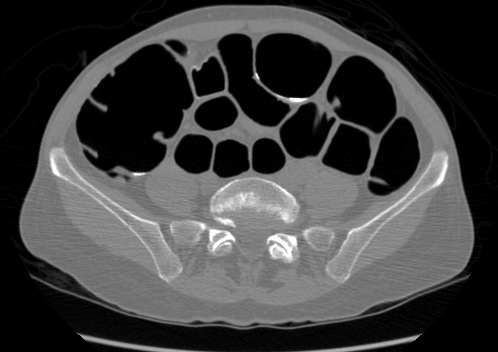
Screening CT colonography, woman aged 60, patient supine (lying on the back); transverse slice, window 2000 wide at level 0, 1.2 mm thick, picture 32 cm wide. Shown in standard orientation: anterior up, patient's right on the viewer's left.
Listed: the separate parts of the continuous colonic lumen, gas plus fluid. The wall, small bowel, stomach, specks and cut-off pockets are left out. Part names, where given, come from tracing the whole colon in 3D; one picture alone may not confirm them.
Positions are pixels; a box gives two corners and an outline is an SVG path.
Height: about 2 cm below the iliac crests. The open lumen of the colon shows in 7 places.
1. Cecum near the ascending colon, on the patient's right: x1=77 y1=44 x2=192 y2=171; 4.9 cm wide; gas, with bright residue at its wall.
2. Cecum, on the patient's right: x1=167 y1=41 x2=185 y2=53; 0.6 cm wide; no fluid.
3. Transverse colon, on the patient's left: x1=256 y1=34 x2=330 y2=102; 4.0 cm wide; under 5% fluid, tagged bright, near 930 HU, up to 5 mm deep, fluid at x1=282 y1=95 x2=306 y2=102.
4. Sigmoid colon, on the patient's left: outline M309 103L315 106L313 129L317 127L324 114L327 122L331 118L334 120L316 154L296 157L287 151L281 139L280 130L301 106Z; 2.2 cm wide; gas only.
5. Sigmoid colon near the descending colon, on the patient's left: x1=323 y1=124 x2=369 y2=174; 2.6 cm wide; gas-filled, no fluid.
6. Transverse colon, on the patient's left: x1=327 y1=56 x2=395 y2=132; 3.4 cm wide; gas only.
7. Sigmoid-descending junction, on the patient's left: outline M399 118H404L411 124L417 142L418 160L413 172L403 183L387 193L377 194L369 188V182L384 186L389 184L381 177L371 175V170L383 136Z; 2.6 cm wide; filled with gas.